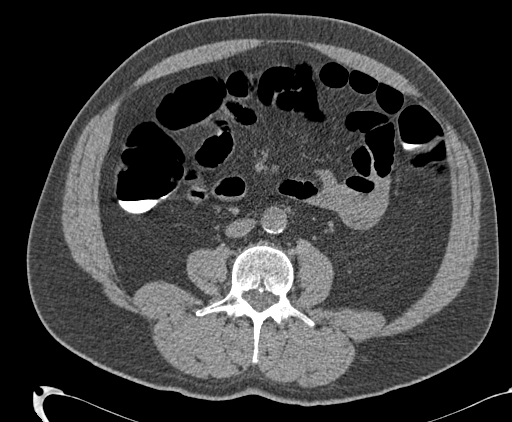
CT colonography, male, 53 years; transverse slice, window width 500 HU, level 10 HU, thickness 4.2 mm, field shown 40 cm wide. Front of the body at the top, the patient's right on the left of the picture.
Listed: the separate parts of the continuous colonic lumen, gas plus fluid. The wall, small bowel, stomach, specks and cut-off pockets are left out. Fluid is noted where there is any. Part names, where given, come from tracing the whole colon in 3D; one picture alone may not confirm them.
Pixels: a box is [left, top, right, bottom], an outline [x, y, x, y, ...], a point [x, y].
Position: supine (lying on the back), as the fluid layers on the posterior side.
The slice lies about 4 cm above the top of the iliac crests. Colon lumen: 4 pieces.
Ascending colon, on the patient's right, at outline [144, 124, 154, 126, 176, 146, 181, 155, 175, 154, 173, 158, 182, 171, 179, 176, 174, 173, 169, 175, 167, 182, 171, 189, 167, 196, 159, 198, 145, 211, 132, 212, 120, 203, 118, 186, 122, 179, 119, 175, 126, 173, 134, 163, 124, 158, 124, 152, 143, 146, 142, 143, 128, 143, 132, 134]: 3.3 cm wide, about 10% fluid, contrast-tagged, about 830 HU, up to 12 mm deep, fluid at [120, 197, 160, 212]. Transverse colon, on the patient's right, at outline [211, 79, 215, 81, 221, 95, 213, 110, 197, 120, 188, 120, 183, 126, 170, 127, 163, 122, 158, 115, 166, 97, 170, 95, 175, 99, 176, 91, 181, 87]: 2.7 cm wide. Descending colon, on the patient's left, at [399, 106, 435, 142]: 2.5 cm wide, gas, with bright residue at its wall. Descending colon, on the patient's left, at [430, 145, 443, 158]: 0.7 cm wide.
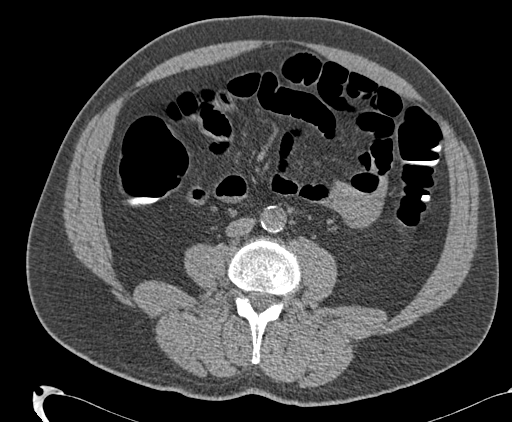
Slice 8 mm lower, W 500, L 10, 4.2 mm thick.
The open lumen of the colon shows in 6 places.
Ascending colon, on the patient's right, at [121, 117, 187, 203]: 4.2 cm wide, fluid fills about 5%, contrast-tagged, about 480 HU, up to 7 mm deep, fluid at [135, 195, 158, 203]. Transverse colon, on the patient's right, at [179, 95, 194, 112]: 1.1 cm wide. Descending colon, on the patient's left, at [399, 108, 440, 159]: 2.7 cm wide, gas, with bright residue at its wall. Descending colon, on the patient's left, at [399, 198, 424, 224]: 1.4 cm wide. Descending colon, on the patient's left, at [403, 166, 431, 185]: 1.5 cm wide, gas-filled; some tagged residue lies along the wall. Descending colon, on the patient's left, at [406, 188, 427, 197]: 0.7 cm wide.
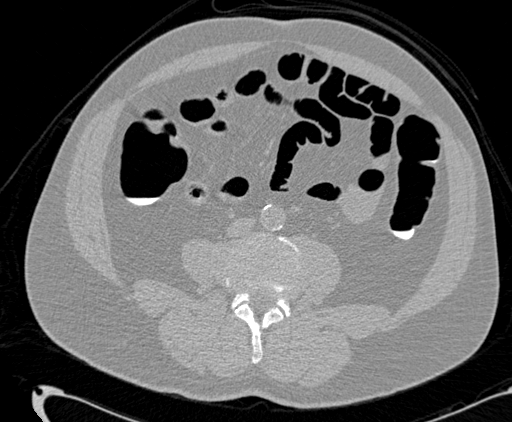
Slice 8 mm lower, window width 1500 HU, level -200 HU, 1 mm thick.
Colon lumen: 3 pieces.
Ascending colon, on the patient's right, at [121, 122, 186, 204]: 4.4 cm wide, about 5% fluid, contrast-tagged, about 860 HU, up to 7 mm deep, fluid at [128, 196, 158, 204]. Ascending colon, on the patient's right, at [145, 110, 161, 118]: 0.6 cm wide. Descending colon, on the patient's left, at outline [411, 115, 433, 126, 438, 134, 434, 138, 438, 153, 433, 159, 418, 161, 420, 165, 433, 169, 434, 182, 430, 196, 424, 197, 427, 206, 419, 223, 411, 225, 410, 237, 402, 238, 394, 233, 390, 220, 400, 190, 398, 172, 403, 159, 397, 144, 397, 132]: 2.9 cm wide, about 5% fluid, tagged (910 HU), up to 9 mm deep, fluid at [393, 228, 412, 238].